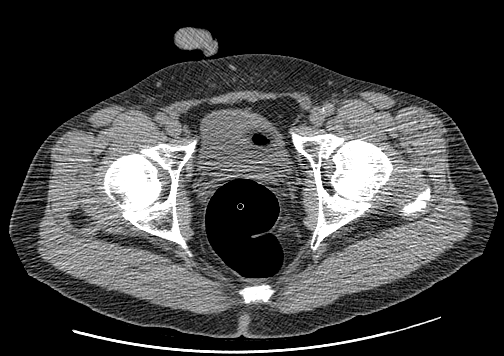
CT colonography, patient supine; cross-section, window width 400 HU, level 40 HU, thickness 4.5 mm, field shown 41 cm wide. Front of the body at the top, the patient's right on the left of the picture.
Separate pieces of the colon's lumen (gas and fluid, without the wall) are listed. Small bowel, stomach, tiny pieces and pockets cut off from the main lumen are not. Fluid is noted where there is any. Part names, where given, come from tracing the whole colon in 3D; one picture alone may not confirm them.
Pixels: a box is [left, top, right, bottom], an outline [x, y, x, y, ...], a point [x, y].
Level: about 15 cm below the top of the iliac crests. One piece of colon lumen.
1. Rectum, near the midline: [206, 180, 281, 276]; 4.4 cm wide.